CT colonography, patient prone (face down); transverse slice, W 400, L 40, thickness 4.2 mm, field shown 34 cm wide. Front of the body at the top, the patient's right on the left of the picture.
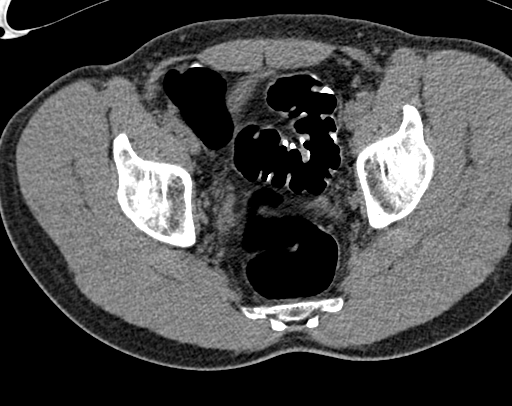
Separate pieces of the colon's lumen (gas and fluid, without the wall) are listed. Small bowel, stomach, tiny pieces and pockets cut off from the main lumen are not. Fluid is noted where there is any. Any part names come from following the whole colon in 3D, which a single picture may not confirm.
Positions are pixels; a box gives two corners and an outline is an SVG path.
Level: about 12 cm below the top of the iliac crests. Colon lumen: 3 pieces.
1. Cecum, on the patient's right: outline M191 69L212 72L224 84L220 103L230 124V134L221 144L206 143L168 91L166 81L172 72L179 78Z; 3.0 cm wide.
2. Sigmoid colon, near the midline: outline M302 76L314 81L310 94L335 100L318 118L332 121L334 130L326 134L338 149V163L326 167L320 190L297 192L290 186L291 170L280 184L273 182L274 169L265 178L263 167L254 178L245 176L237 166L236 144L248 127H254L249 136L255 142L263 132L275 131L279 149L295 150L303 165L310 161L304 144L312 136L296 126L310 114L303 109L291 115L296 103L282 109L268 101L272 86Z; 1.9 cm wide; gas-filled; some tagged residue lies along the wall.
3. Rectum near the sigmoid colon, near the midline: x1=249 y1=221 x2=336 y2=296; 2.9 cm wide.
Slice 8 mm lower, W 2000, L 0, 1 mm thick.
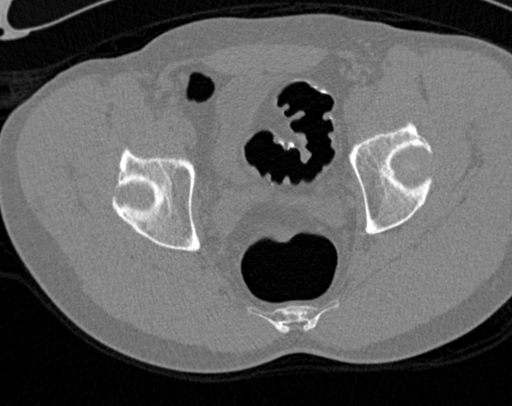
Colon lumen: 3 pieces.
1. Cecum, on the patient's right: x1=188 y1=73 x2=213 y2=100; 1.6 cm wide.
2. Rectum, near the midline: x1=242 y1=234 x2=336 y2=301; 4.0 cm wide.
3. Sigmoid colon, on the patient's left: outline M300 82L328 95L333 102L321 115L332 127L326 135L333 154L310 180L301 178L292 182L286 174L278 182L268 171L261 174L248 161L245 147L257 133L266 131L274 144L284 151L296 149L300 162H308L312 152L306 146V134L291 127L293 121L306 114L305 111L298 109L288 116L285 111L290 108L289 103L278 105L284 89Z; 1.9 cm wide; gas, with bright residue at its wall.
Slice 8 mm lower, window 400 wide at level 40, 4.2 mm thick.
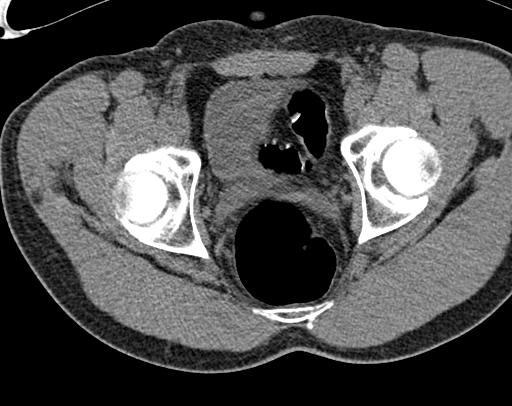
Colon lumen: 3 pieces.
1. Rectum, near the midline: x1=237 y1=205 x2=334 y2=303; 4.3 cm wide.
2. Sigmoid colon, near the midline: x1=264 y1=149 x2=298 y2=167; 1.0 cm wide.
3. Sigmoid colon, on the patient's left: x1=291 y1=95 x2=325 y2=150; 1.7 cm wide.